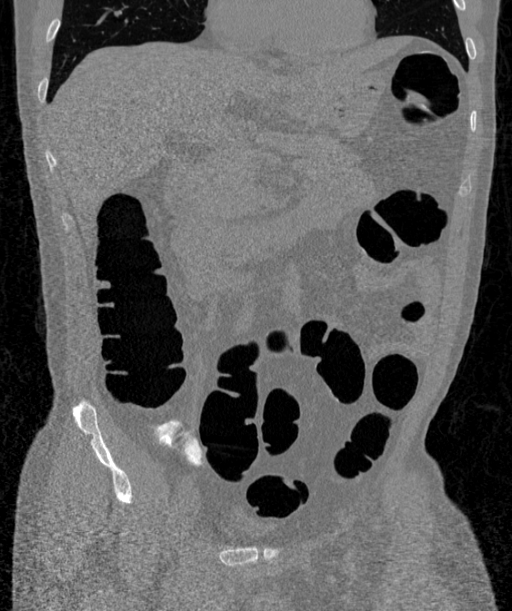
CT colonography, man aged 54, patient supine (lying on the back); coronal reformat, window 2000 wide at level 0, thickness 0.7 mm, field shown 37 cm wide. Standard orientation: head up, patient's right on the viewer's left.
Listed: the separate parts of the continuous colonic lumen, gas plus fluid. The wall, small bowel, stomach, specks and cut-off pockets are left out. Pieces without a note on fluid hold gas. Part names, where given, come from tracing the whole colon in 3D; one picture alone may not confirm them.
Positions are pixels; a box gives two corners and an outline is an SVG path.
12 separate pieces of colon lumen.
Stretch from the ascending colon to the cecum, on the patient's right, at x1=96 y1=194 x2=185 y2=406: 4.3 cm wide. Sigmoid colon, near the midline, at x1=200 y1=344 x2=257 y2=480: 3.6 cm wide. Sigmoid colon, near the midline, at x1=247 y1=476 x2=307 y2=517: 2.5 cm wide. Sigmoid colon, near the midline, at x1=262 y1=390 x2=298 y2=454: 2.3 cm wide. Sigmoid colon, near the midline, at x1=268 y1=332 x2=284 y2=350: 1.1 cm wide. Sigmoid colon, on the patient's left, at outline M312 321L326 325L320 339L322 344L335 329L347 334L357 346L364 375L361 392L354 401L342 402L334 394L317 370L322 361L320 355L313 356L301 351V329Z: 3.1 cm wide. Sigmoid colon, on the patient's left, at outline M374 413L389 420L388 435L381 453L375 459L363 454L370 462L366 470H358L357 474L349 478L340 474L335 466L337 454L345 448L346 442L352 441L351 435L357 423L363 417Z: 2.4 cm wide. Descending colon, on the patient's left, at outline M365 211H367L368 215L378 225L387 231L392 239L393 251L395 253L397 252L396 256L389 262H381L369 255L358 241L357 228L361 216Z: 2.1 cm wide. Junction of the sigmoid and descending colon, on the patient's left, at x1=373 y1=354 x2=417 y2=409: 3.1 cm wide. Descending colon, on the patient's left, at outline M401 190L413 191L417 201L422 199V194L428 195L433 198L436 207L444 211L445 224L433 241L409 245L375 209L381 200Z: 3.1 cm wide. Left colic (splenic) flexure, on the patient's left, at outline M426 53L440 57L457 80V106L441 116L434 113L431 109L432 102L421 92L404 87L405 94L401 99L394 95L392 89V80L400 62L406 57Z: 2.8 cm wide. Left colic (splenic) flexure running into the transverse colon, on the patient's left, at x1=403 y1=108 x2=430 y2=121: 0.9 cm wide.